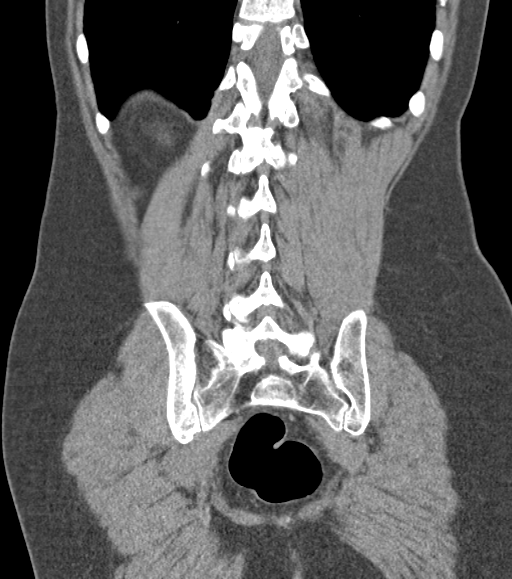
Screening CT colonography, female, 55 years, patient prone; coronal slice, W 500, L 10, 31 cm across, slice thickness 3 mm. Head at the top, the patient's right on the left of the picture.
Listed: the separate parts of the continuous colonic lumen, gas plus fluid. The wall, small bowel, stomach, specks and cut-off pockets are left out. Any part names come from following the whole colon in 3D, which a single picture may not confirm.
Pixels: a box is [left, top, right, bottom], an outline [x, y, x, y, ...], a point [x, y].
The open lumen of the colon shows in one place.
Rectum near the sigmoid colon, near the midline, at [230, 416, 319, 501]: 3.1 cm wide, gas only.